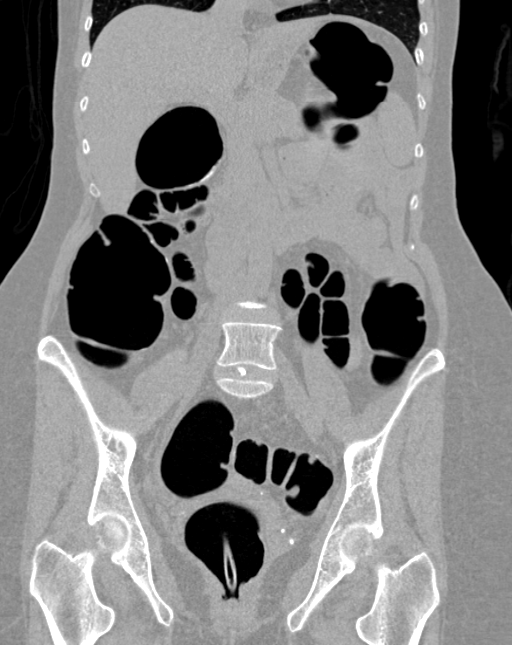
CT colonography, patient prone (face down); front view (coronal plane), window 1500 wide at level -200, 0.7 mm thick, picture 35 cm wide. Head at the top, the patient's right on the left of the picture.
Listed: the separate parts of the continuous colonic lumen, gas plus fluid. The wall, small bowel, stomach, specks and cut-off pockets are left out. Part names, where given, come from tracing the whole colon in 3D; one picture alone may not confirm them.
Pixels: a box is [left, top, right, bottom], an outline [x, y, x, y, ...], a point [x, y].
12 separate pieces of colon lumen.
Ascending colon near the cecum, on the patient's right, at [68, 215, 170, 349]: 5.6 cm wide, gas only. Ascending colon near the cecum, on the patient's right, at outline [79, 342, 93, 346, 94, 348, 114, 351, 117, 354, 123, 355, 124, 361, 115, 365, 95, 363, 82, 353, 79, 348]: 1.1 cm wide, gas-filled, no fluid. Right colic (hepatic) flexure, on the patient's right, at [136, 107, 222, 187]: 4.9 cm wide, gas-filled; some tagged residue lies along the wall. Sigmoid colon near the rectum, on the patient's right, at [161, 402, 232, 495]: 3.9 cm wide, gas-filled, no fluid. Rectum at outline [216, 503, 227, 503, 251, 514, 262, 544, 260, 567, 255, 575, 238, 584, 237, 597, 234, 595, 237, 568, 227, 534, 224, 532, 221, 536, 223, 575, 232, 595, 229, 597, 224, 584, 192, 552, 185, 539, 191, 517, 198, 510]: 2.5 cm wide, gas-filled, no fluid. Sigmoid colon, near the midline, at [235, 440, 267, 482]: 2.0 cm wide, gas only. Sigmoid colon, near the midline, at outline [277, 450, 283, 450, 294, 454, 294, 457, 286, 469, 286, 472, 279, 484, 274, 482, 272, 479, 273, 459, 274, 454]: 1.2 cm wide, gas only. Sigmoid colon, on the patient's left, at outline [302, 454, 307, 455, 306, 460, 309, 465, 313, 465, 317, 460, 329, 469, 332, 476, 331, 484, 325, 493, 317, 501, 315, 507, 306, 513, 298, 511, 287, 501, 287, 498, 295, 499, 297, 497, 300, 486, 294, 484, 289, 488, 286, 487, 295, 470, 298, 458]: 2.2 cm wide, no fluid. Transverse colon near the splenic flexure, on the patient's left, at [304, 109, 319, 125]: 0.9 cm wide, no fluid. Splenic flexure, on the patient's left, at [310, 22, 392, 117]: 4.2 cm wide, filled with gas. Descending colon, on the patient's left, at [336, 125, 356, 142]: 1.0 cm wide, gas-filled, no fluid. Descending colon near the sigmoid colon, on the patient's left, at [362, 282, 425, 383]: 3.6 cm wide, filled with gas.